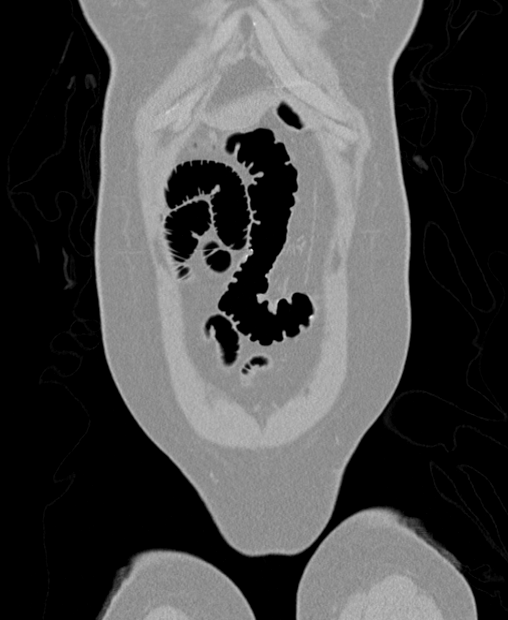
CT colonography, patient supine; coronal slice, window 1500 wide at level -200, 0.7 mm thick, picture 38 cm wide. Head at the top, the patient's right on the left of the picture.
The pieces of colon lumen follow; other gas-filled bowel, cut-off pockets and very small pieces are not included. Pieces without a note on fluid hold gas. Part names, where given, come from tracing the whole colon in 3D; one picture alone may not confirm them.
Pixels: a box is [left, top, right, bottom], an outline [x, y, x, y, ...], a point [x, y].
Colon lumen: one piece.
1. Transverse colon near the hepatic flexure, near the midline: outline [257, 129, 271, 131, 273, 143, 283, 145, 289, 159, 283, 163, 296, 171, 296, 190, 285, 239, 256, 301, 267, 301, 273, 315, 278, 302, 291, 305, 295, 293, 311, 306, 307, 324, 299, 323, 295, 335, 282, 329, 281, 340, 268, 344, 251, 340, 250, 332, 238, 329, 234, 314, 219, 308, 229, 284, 238, 281, 235, 272, 254, 253, 251, 228, 261, 221, 254, 218, 248, 188, 264, 175, 251, 174, 254, 162, 240, 162, 241, 143, 230, 151, 228, 139]; 3.0 cm wide.